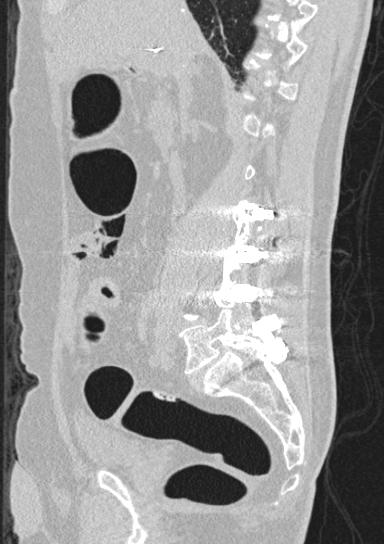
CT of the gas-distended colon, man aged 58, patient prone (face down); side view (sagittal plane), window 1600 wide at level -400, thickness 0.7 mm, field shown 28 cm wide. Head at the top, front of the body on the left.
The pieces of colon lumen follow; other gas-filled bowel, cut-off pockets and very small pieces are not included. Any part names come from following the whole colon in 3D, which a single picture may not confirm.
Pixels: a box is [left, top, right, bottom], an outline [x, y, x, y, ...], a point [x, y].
The plane lies 3 cm right of the midline. 6 separate pieces of colon lumen.
1. Transverse colon: [70, 149, 135, 215]; 4.4 cm wide; filled with gas.
2. Transverse colon: [72, 75, 119, 136]; 3.5 cm wide; gas-filled, no fluid.
3. Sigmoid colon: [85, 316, 103, 331]; 1.1 cm wide; filled with gas.
4. Sigmoid colon: [85, 366, 132, 418]; 3.0 cm wide; no fluid.
5. Stretch from the rectum to the sigmoid colon: outline [144, 392, 161, 401, 179, 400, 205, 413, 243, 423, 265, 445, 269, 456, 267, 471, 249, 474, 225, 462, 220, 452, 203, 451, 175, 438, 144, 436, 125, 427, 123, 417, 135, 398]; 2.9 cm wide; gas only.
6. Rectum: [165, 465, 245, 504]; 2.7 cm wide; gas only.